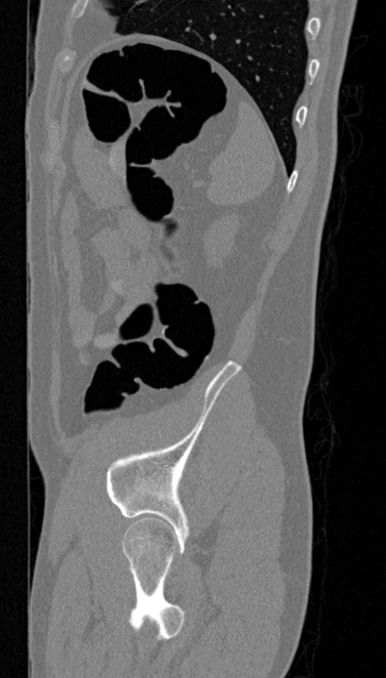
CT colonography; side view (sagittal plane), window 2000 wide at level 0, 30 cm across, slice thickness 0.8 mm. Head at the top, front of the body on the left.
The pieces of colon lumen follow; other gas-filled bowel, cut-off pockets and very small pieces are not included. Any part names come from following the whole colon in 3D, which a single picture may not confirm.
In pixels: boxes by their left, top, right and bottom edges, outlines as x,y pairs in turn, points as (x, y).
Position: prone (face down), as the fluid layers on the front side.
The plane lies 10 cm left of the midline. 4 separate pieces of colon lumen.
Transverse colon near the left colic (splenic) flexure at (l=83, t=90, r=129, b=141): 3.1 cm wide, filled with gas. Descending colon near the sigmoid colon at outline (160,284,186,286,196,297,194,304,202,302,208,307,213,327,209,351,193,375,183,382,154,387,135,376,132,379,138,388,132,393,122,391,123,398,117,407,85,411,86,393,99,364,107,361,121,368,112,353,116,346,141,342,153,353,154,340,159,339,179,356,189,355,165,334,169,325,162,323,157,305,156,287): 3.4 cm wide, gas-filled, no fluid. Descending colon running into the left colic (splenic) flexure at outline (139,43,207,61,226,90,223,108,192,139,166,157,128,164,148,168,169,187,171,207,158,220,134,203,127,160,122,181,110,170,108,155,111,145,126,144,135,128,141,130,152,109,164,107,174,118,170,107,182,103,167,100,169,88,163,96,148,97,141,78,141,97,129,100,87,77,103,53,123,56,125,46): 3.5 cm wide, about 5% fluid, about 120 HU, up to 14 mm deep, fluid at (l=108, t=140, r=125, b=181). Sigmoid colon at (l=120, t=304, r=152, b=338): 1.8 cm wide, filled with gas.